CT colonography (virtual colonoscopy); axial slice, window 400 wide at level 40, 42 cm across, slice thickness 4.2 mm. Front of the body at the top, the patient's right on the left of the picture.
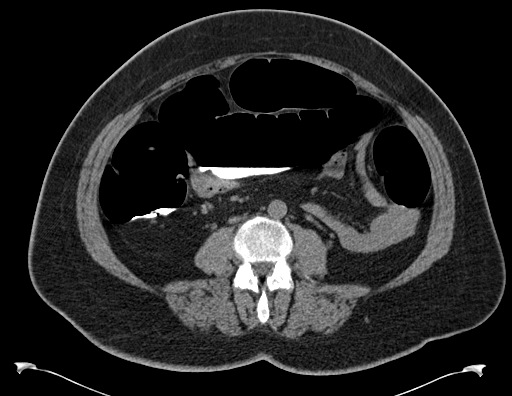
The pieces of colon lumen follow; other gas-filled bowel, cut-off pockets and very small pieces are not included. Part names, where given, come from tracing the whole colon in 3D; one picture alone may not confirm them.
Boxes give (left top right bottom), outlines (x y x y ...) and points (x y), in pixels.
Position: supine (face up), as the fluid layers on the back side.
The slice lies about 4 cm above the iliac crests. 4 separate pieces of colon lumen.
1. Ascending colon, on the patient's right: (101 124 186 219); 4.1 cm wide; a little fluid, contrast-tagged, about 710 HU, up to 8 mm deep, fluid at (140 207 175 216).
2. Transverse colon, across the midline: outline (199 77 212 79 215 83 203 83 203 88 209 92 218 90 227 105 225 112 213 115 215 122 245 114 256 122 259 116 271 116 278 121 279 116 295 115 301 123 300 113 306 111 323 112 329 122 331 111 350 106 357 97 374 102 379 113 351 142 317 162 297 163 279 171 225 176 203 169 197 156 160 118 165 102); 4.9 cm wide; 5% of it is fluid, tagged (950 HU), up to 9 mm deep, fluid at (202 166 288 176).
3. Sigmoid colon, near the midline: (231 60 354 110); 3.9 cm wide; no fluid.
4. Descending colon, on the patient's left: (374 127 429 205); 3.4 cm wide; no fluid.